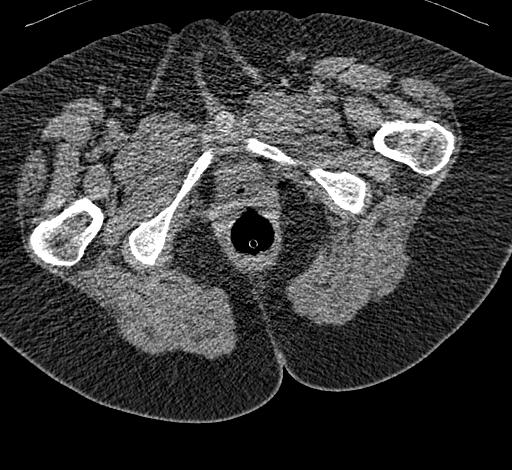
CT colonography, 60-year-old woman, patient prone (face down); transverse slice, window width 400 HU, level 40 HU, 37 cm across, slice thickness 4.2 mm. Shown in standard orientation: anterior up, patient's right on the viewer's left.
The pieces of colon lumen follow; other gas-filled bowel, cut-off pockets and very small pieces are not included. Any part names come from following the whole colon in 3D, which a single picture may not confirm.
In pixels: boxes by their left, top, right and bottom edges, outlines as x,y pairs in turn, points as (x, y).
Height: about 17 cm below the iliac crests. One piece of colon lumen.
| Part | Side | Place | Width | Content |
| --- | --- | --- | --- | --- |
| rectum | near the midline | outline (250,216,253,216,254,218,258,217,265,221,271,232,271,236,269,237,271,238,269,241,267,243,263,243,254,252,236,245,233,240,233,230,236,224,242,219,249,219,250,218,248,217) | 2.2 cm | filled with gas |